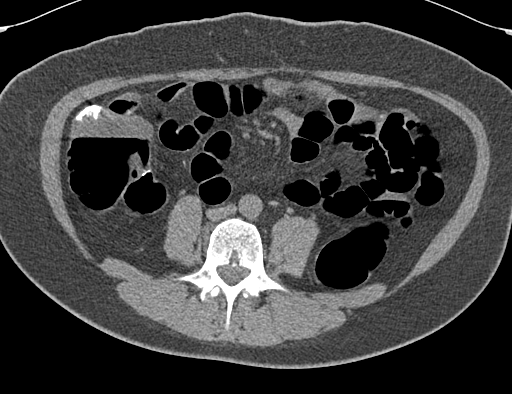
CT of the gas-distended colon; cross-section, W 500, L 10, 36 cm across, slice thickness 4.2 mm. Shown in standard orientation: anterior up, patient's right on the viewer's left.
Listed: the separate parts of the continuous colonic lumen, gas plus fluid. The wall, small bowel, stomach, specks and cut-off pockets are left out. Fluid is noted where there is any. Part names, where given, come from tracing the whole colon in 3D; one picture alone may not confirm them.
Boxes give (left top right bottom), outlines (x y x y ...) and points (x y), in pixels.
Patient prone: fluid settles along the front wall.
The slice lies about 2 cm above the top of the iliac crests. 3 separate pieces of colon lumen.
| Part | Side | Place | Width | Content |
| --- | --- | --- | --- | --- |
| cecum | on the patient's right | outline (92 104 131 117 149 134 147 138 139 138 137 147 123 157 125 181 112 202 101 208 86 203 86 198 96 197 91 189 72 187 71 175 76 168 69 166 73 159 71 124 84 107) | 4.1 cm | 35% of it is fluid, up to 27 mm deep, fluid at (70 104 149 141) |
| descending colon | on the patient's left | (317 229 384 287) | 3.0 cm | gas |
| sigmoid colon near the descending colon | on the patient's left | (417 139 435 163) | 1.4 cm | gas |
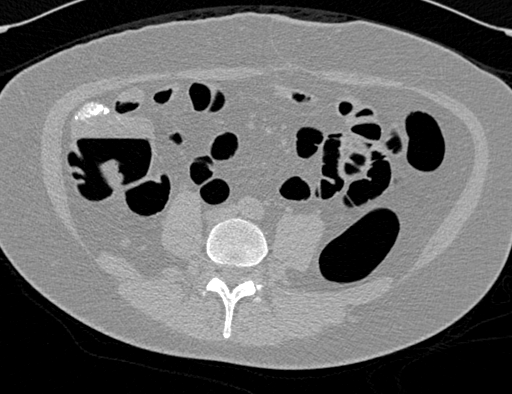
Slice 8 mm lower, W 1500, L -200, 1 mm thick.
3 separate pieces of colon lumen.
| Part | Side | Place | Width | Content |
| --- | --- | --- | --- | --- |
| cecum | on the patient's right | outline (88 103 145 119 150 125 151 137 147 140 150 157 145 174 123 183 125 176 119 171 121 163 117 159 99 162 100 176 111 189 101 199 89 199 81 193 78 186 86 181 73 174 84 177 86 173 79 166 71 165 68 159 70 153 80 160 84 158 71 130 74 116) | 3.6 cm | 40% of it is fluid, up to 27 mm deep, fluid at (71 103 151 140) |
| descending colon | on the patient's left | outline (379 209 392 212 398 222 395 239 383 258 359 279 336 281 326 278 319 263 325 247 364 216) | 3.3 cm | gas |
| sigmoid colon near the descending colon | on the patient's left | (406 112 443 170) | 2.5 cm | gas |
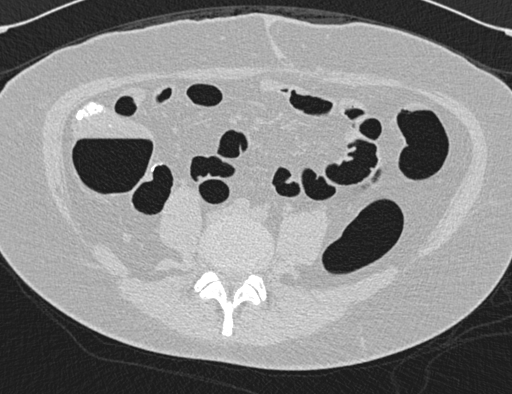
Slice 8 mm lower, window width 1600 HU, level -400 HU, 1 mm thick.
3 separate pieces of colon lumen.
| Part | Side | Place | Width | Content |
| --- | --- | --- | --- | --- |
| cecum | on the patient's right | (73 102 153 193) | 5.2 cm | fluid fills about 35%, up to 28 mm deep, fluid at (73 102 153 141) |
| descending colon | on the patient's left | outline (379 200 393 202 401 212 402 228 396 241 379 257 358 268 345 272 328 270 323 262 327 248 342 236 362 210) | 3.2 cm | gas |
| sigmoid colon near the descending colon | on the patient's left | (397 103 447 178) | 2.8 cm | about 5% fluid, not tagged, about 0 HU, up to 7 mm deep, fluid at (404 103 424 112) |